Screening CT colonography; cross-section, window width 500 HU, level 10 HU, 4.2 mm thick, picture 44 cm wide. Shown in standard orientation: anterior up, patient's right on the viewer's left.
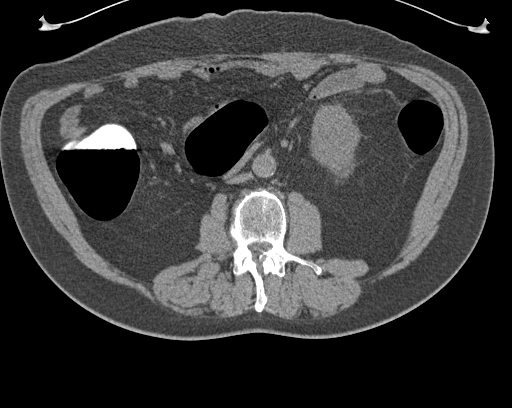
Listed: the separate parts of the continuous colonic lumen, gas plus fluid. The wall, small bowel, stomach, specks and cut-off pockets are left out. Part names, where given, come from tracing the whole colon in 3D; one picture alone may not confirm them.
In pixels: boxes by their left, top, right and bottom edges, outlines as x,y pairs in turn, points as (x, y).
The fluid lies against the anterior wall of the bowel, so the patient is prone.
Level: about 5 cm above the iliac crests. The open lumen of the colon shows in 3 places.
Colon, on the patient's right, at (l=57, t=125, r=138, b=218): 6.2 cm wide, 25% of it is fluid, tagged (430 HU), up to 24 mm deep, fluid at (l=64, t=125, r=135, b=152). Colon, on the patient's right, at outline (237,102,250,103,262,111,265,119,262,128,228,168,214,175,199,171,187,155,189,136,217,112): 4.3 cm wide, gas-filled, no fluid. Colon, on the patient's left, at (l=399, t=103, r=441, b=152): 3.4 cm wide, gas-filled, no fluid.
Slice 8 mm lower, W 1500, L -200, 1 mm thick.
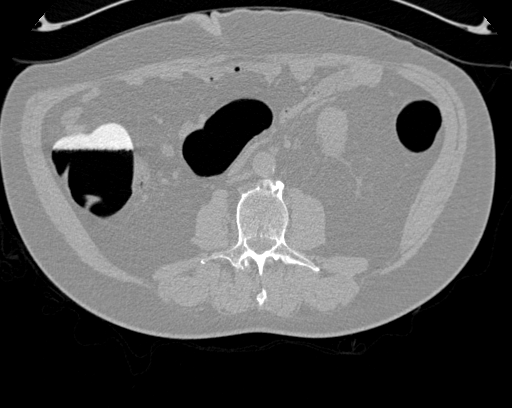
3 separate pieces of colon lumen.
Colon, on the patient's right, at (l=52, t=124, r=132, b=215): 5.3 cm wide, about 30% fluid, tagged (430 HU), up to 25 mm deep, fluid at (l=53, t=124, r=132, b=152). Colon, on the patient's right, at outline (241,99,262,102,271,113,270,124,253,135,221,172,197,174,183,154,186,138,202,130,207,120,222,107): 4.0 cm wide, no fluid. Colon, on the patient's left, at (l=397, t=101, r=440, b=151): 3.5 cm wide, gas-filled, no fluid.
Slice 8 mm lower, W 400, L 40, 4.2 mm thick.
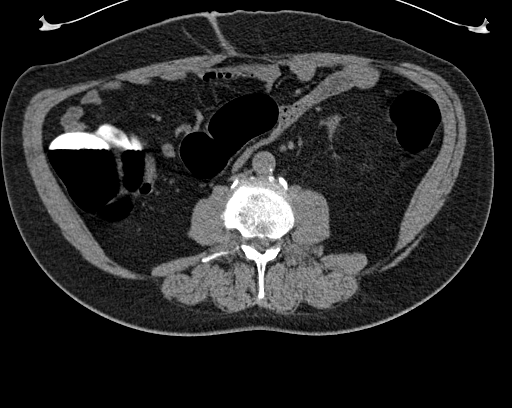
The open lumen of the colon shows in 5 places.
Colon, on the patient's right, at (l=48, t=128, r=113, b=210): 4.3 cm wide, fluid fills about 25%, contrast-tagged, about 420 HU, up to 21 mm deep, fluid at (l=48, t=128, r=107, b=152). Colon, on the patient's right, at (l=102, t=206, r=125, b=216): 0.8 cm wide, no fluid. Colon, on the patient's right, at (l=124, t=138, r=140, b=184): 1.2 cm wide, fluid fills about 30%, tagged bright, near 370 HU, up to 13 mm deep, fluid at (l=124, t=138, r=140, b=152). Colon, on the patient's right, at outline (254,96,267,97,274,103,276,118,273,124,232,152,225,152,225,163,214,174,197,176,182,157,184,140,191,134,203,134,219,147,220,143,210,131,213,118,230,102): 3.5 cm wide, filled with gas. Colon, on the patient's left, at (l=392, t=93, r=439, b=149): 3.0 cm wide, filled with gas.